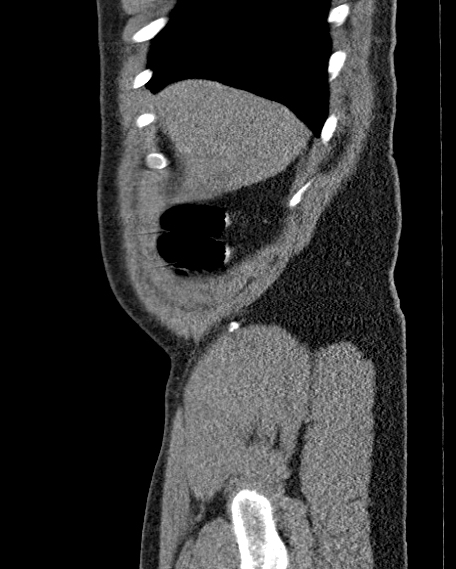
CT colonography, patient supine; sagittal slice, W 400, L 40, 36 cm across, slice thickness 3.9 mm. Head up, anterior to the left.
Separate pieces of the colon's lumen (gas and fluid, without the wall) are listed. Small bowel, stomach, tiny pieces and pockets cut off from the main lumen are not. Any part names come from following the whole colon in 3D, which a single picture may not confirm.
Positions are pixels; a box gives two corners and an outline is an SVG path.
The plane lies 11 cm right of the midline. Colon lumen: one piece.
Colonic loop at x1=162 y1=209 x2=227 y2=265: 2.7 cm wide, a trace of fluid.